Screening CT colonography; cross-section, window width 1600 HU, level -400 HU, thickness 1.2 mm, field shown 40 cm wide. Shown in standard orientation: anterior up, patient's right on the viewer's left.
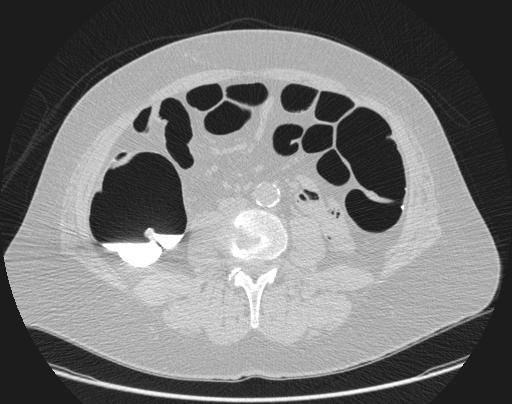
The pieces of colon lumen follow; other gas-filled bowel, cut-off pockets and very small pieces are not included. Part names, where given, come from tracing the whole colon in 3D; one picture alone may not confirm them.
Pixels: a box is [left, top, right, bottom], an outline [x, y, x, y, ...], a point [x, y].
Position: supine (face up), as the fluid layers on the posterior side.
Level: about 3 cm above the iliac crests. 2 separate pieces of colon lumen.
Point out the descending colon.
On the patient's left, [336, 108, 404, 231], 3.9 cm wide, gas-filled, no fluid.
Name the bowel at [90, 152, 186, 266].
Ascending colon running into the cecum, 6.7 cm wide, about 20% fluid, contrast-tagged, about 1820 HU, up to 32 mm deep, fluid at [103, 226, 182, 266].